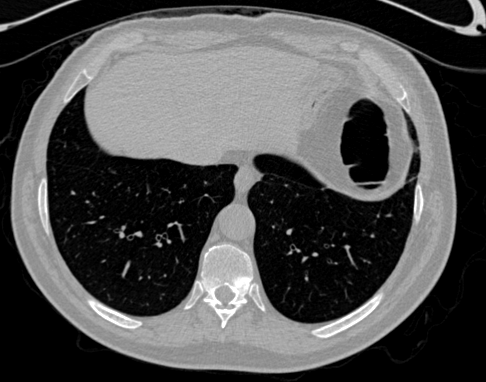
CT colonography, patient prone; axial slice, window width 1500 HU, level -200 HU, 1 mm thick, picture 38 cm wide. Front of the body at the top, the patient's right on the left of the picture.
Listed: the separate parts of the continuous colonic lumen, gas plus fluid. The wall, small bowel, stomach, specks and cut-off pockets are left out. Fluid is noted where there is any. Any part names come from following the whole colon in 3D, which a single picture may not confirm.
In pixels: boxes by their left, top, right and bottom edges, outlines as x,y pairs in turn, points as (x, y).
Height: about 20 cm above the top of the iliac crests. Colon lumen: one piece.
1. Splenic flexure, on the patient's left: (l=341, t=100, r=388, b=181); 3.4 cm wide.